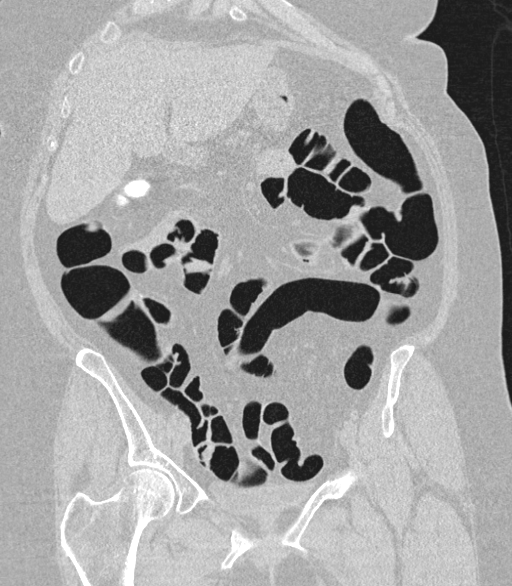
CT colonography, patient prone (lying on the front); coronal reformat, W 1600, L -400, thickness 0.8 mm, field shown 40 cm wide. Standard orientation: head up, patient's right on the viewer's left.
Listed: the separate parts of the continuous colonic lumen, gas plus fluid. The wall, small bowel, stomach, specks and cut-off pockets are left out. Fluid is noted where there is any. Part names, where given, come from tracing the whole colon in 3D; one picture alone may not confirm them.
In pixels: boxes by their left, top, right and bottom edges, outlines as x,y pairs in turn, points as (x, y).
The open lumen of the colon shows in 11 places.
Loop of colon, on the patient's right, at (l=57, t=225, r=110, b=266): 2.8 cm wide. Loop of colon, on the patient's right, at (l=61, t=266, r=129, b=318): 3.7 cm wide. Loop of colon, on the patient's right, at outline (131,302,135,309,138,308,143,312,153,327,154,342,158,354,155,359,148,359,138,350,112,336,108,330,107,324,115,323): 2.7 cm wide. Loop of colon, on the patient's right, at (l=124, t=179, r=149, b=196): 1.4 cm wide, filled with fluid, tagged bright, near 750 HU. Loop of colon, on the patient's left, at outline (305,279,364,284,377,291,378,301,372,314,359,321,307,309,271,329,256,351,243,350,240,346,244,329,260,306,281,286): 3.0 cm wide. Loop of colon, near the midline, at (l=263, t=403, r=287, b=423): 1.4 cm wide. Loop of colon, on the patient's left, at outline (284,424,287,424,293,432,290,439,295,442,299,452,296,461,299,467,304,464,308,457,315,455,320,457,322,465,311,477,293,479,282,473,282,468,289,459,278,461,272,447,271,437,274,429): 1.7 cm wide. Loop of colon, on the patient's left, at outline (359,99,369,103,378,120,399,135,420,182,418,190,405,192,399,182,374,170,353,149,344,123,351,104): 3.3 cm wide. Loop of colon, on the patient's left, at (l=345, t=346, r=372, b=388): 2.0 cm wide. Loop of colon, on the patient's left, at outline (418,195,428,195,430,198,437,241,429,254,413,259,393,253,385,241,384,232,380,233,380,238,373,238,362,218,371,209,380,207,392,213,395,220,400,222,403,216,402,205): 3.4 cm wide. Loop of colon, on the patient's left, at (l=389, t=308, r=408, b=323): 1.0 cm wide.